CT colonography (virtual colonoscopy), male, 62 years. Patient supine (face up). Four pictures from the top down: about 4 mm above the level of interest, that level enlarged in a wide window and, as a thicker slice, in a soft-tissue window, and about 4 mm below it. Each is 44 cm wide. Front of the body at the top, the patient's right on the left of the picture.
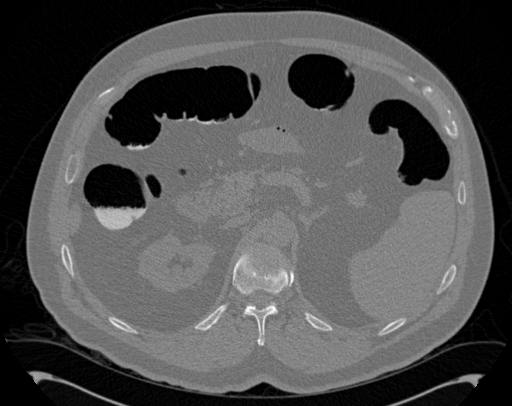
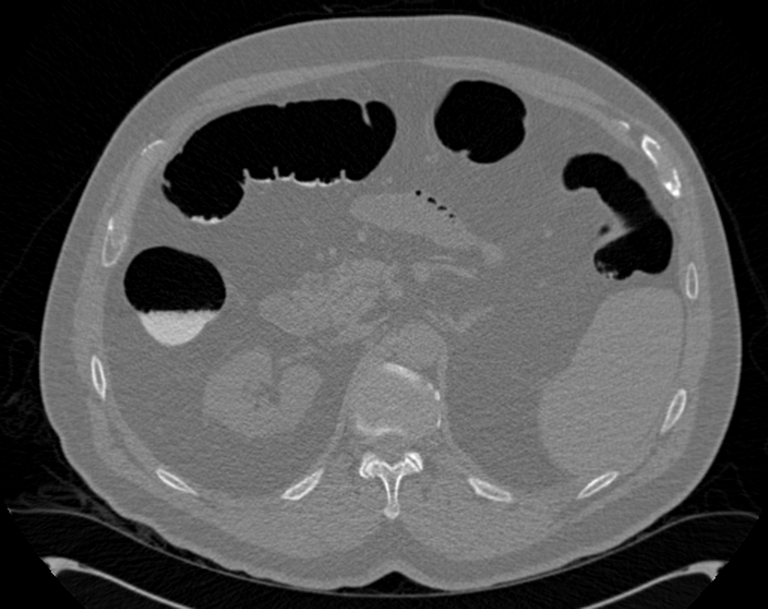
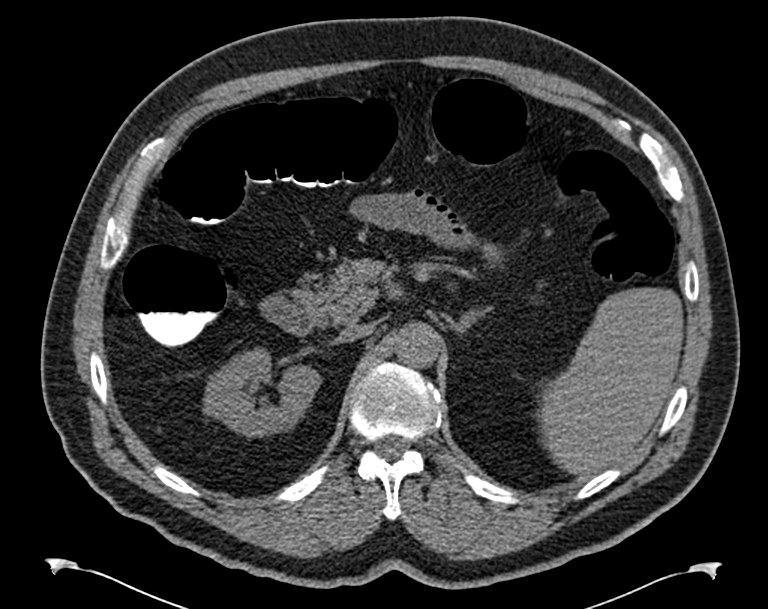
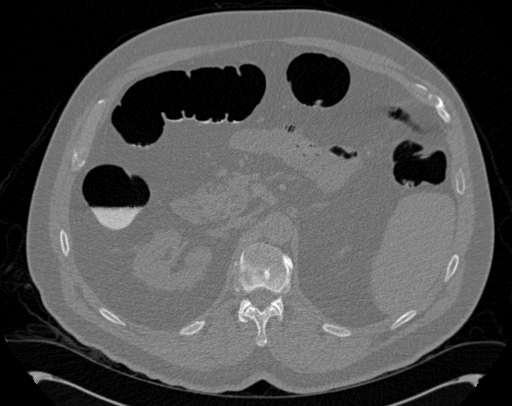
The slice lies about 13 cm above the top of the iliac crests.
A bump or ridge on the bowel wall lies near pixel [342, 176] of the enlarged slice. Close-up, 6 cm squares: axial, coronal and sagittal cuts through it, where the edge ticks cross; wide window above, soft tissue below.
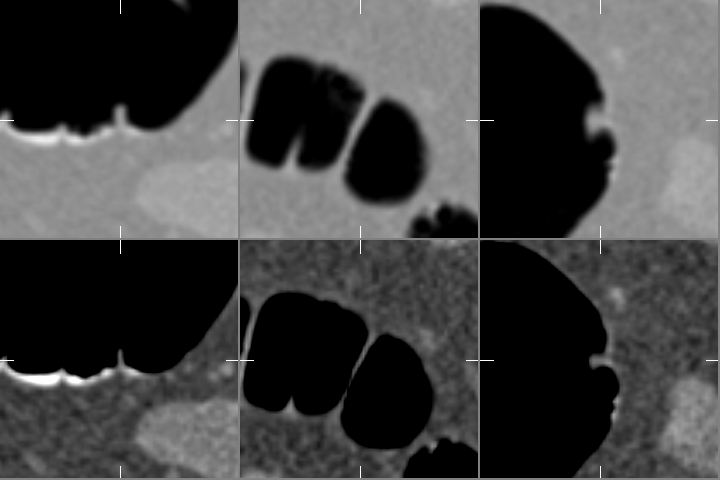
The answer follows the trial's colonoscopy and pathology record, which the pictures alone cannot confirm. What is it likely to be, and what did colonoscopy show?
Probably not a polyp: none was recorded in this colon on CT or at same-day colonoscopy.